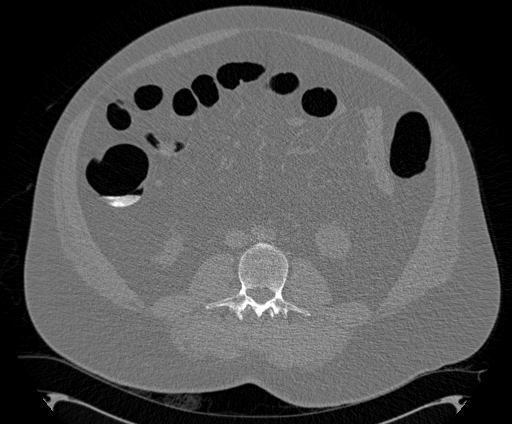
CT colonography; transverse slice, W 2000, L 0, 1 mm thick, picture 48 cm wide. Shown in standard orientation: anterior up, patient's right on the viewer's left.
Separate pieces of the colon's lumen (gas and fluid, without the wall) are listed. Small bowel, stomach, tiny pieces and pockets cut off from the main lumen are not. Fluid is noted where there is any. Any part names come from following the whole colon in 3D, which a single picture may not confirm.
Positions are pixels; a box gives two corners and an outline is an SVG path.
Patient supine (face up): fluid settles along the back wall.
Height: about 4 cm above the top of the iliac crests. 2 separate pieces of colon lumen.
Ascending colon, on the patient's right, at x1=86 y1=144 x2=147 y2=206: 4.2 cm wide, fluid fills about 10%, contrast-tagged, about 580 HU, up to 12 mm deep, fluid at x1=104 y1=194 x2=139 y2=206. Descending colon, on the patient's left, at x1=390 y1=112 x2=430 y2=177: 3.5 cm wide.